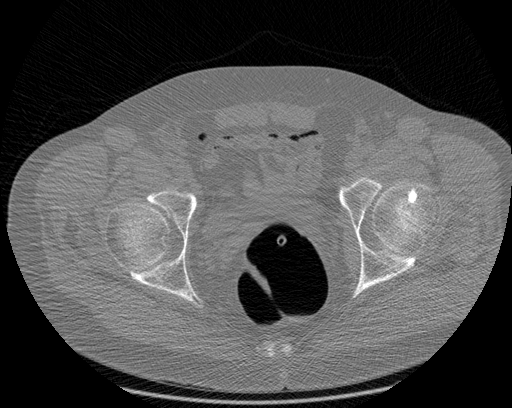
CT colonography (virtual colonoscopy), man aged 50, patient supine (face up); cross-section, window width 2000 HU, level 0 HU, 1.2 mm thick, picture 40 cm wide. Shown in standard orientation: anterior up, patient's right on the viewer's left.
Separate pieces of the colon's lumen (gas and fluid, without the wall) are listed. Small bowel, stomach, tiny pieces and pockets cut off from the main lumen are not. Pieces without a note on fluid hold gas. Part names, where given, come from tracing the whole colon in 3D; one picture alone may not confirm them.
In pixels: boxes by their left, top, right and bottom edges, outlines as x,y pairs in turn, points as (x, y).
Level: about 17 cm below the top of the iliac crests. Colon lumen: one piece.
| Part | Side | Place | Width |
| --- | --- | --- | --- |
| rectum | near the midline | (l=238, t=225, r=327, b=323) | 4.4 cm |